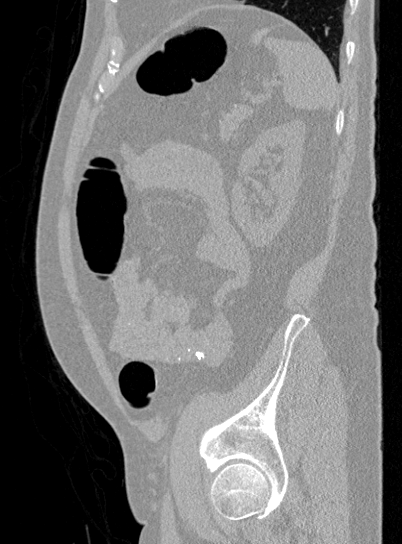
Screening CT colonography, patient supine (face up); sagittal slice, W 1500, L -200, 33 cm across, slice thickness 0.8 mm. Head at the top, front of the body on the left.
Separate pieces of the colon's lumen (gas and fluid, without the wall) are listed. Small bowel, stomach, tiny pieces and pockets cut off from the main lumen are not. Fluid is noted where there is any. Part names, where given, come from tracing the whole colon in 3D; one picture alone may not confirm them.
Boxes give (left top right bottom), outlines (x y x y ...) and points (x y), in pixels.
The plane lies 9 cm left of the midline. The open lumen of the colon shows in 4 places.
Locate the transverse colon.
(77 169 125 273), 4.0 cm wide; (90 158 114 168), 0.8 cm wide; left colic (splenic) flexure running into the transverse colon, (137 29 226 94), 3.8 cm wide.
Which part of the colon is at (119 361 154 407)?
Sigmoid-descending junction, 2.9 cm wide.